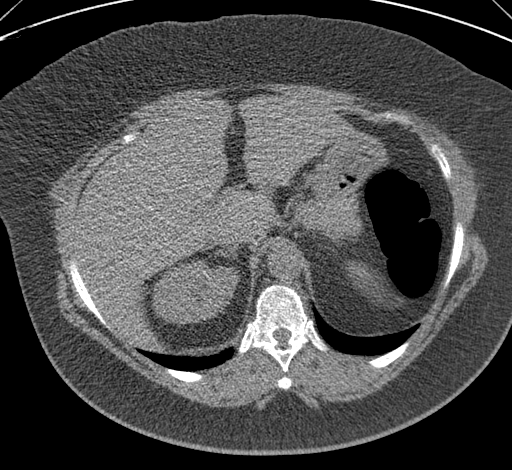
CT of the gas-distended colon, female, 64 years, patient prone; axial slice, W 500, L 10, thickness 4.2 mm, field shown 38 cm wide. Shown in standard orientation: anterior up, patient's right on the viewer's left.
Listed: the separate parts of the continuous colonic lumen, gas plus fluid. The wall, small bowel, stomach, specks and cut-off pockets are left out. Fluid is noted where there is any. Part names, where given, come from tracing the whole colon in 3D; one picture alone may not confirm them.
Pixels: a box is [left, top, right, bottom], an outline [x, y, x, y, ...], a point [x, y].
Level: about 18 cm above the top of the iliac crests. The open lumen of the colon shows in one place.
1. Splenic flexure, on the patient's left: [366, 172, 439, 293]; 3.8 cm wide.